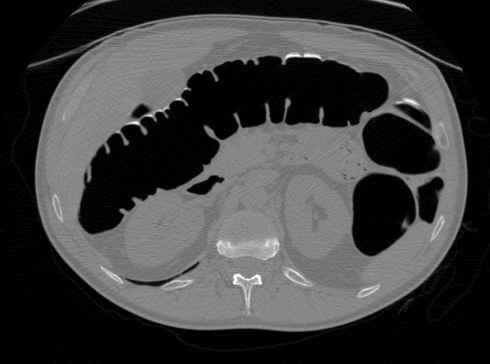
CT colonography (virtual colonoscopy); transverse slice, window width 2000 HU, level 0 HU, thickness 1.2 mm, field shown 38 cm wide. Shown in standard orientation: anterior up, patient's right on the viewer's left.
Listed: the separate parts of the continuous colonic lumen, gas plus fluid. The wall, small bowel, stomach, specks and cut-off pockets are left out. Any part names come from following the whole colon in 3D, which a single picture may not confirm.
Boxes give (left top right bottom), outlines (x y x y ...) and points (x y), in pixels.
Position: prone (lying on the front), as the fluid layers on the front side.
Height: about 11 cm above the iliac crests. 5 separate pieces of colon lumen.
1. Colonic loop, across the midline: outline (290 53 317 54 360 75 376 74 387 85 386 98 363 110 357 123 348 119 343 126 324 124 322 106 317 122 287 123 289 97 278 122 271 120 266 101 262 123 242 126 235 111 236 130 224 138 204 124 218 148 200 172 172 188 157 186 143 199 132 196 133 206 119 207 122 216 111 228 83 227 85 175 89 183 92 160 102 146 110 153 111 136 118 134 127 146 123 127 138 126 145 136 143 118 156 122 159 112 167 119 174 101 187 107 182 94 192 90 187 84 195 74 208 71 217 82 214 69 226 62 251 60 256 66 270 56 283 66); 5.0 cm wide; a little fluid, tagged (620 HU), up to 7 mm deep, fluid at (285 53 329 61).
2. Colonic loop, on the patient's right: (133 106 147 117); 0.6 cm wide; gas-filled, no fluid.
3. Colonic loop, on the patient's left: (353 174 414 255); 4.3 cm wide; gas-filled, no fluid.
4. Colonic loop, on the patient's left: (363 114 438 173); 3.9 cm wide; no fluid.
5. Colonic loop, on the patient's left: outline (403 99 411 99 418 103 420 107 419 111 425 114 428 118 429 127 427 127 412 117 405 110 398 106 398 102); 1.1 cm wide; about 35% fluid, tagged bright, near 460 HU, up to 9 mm deep, fluid at (398 99 420 110).